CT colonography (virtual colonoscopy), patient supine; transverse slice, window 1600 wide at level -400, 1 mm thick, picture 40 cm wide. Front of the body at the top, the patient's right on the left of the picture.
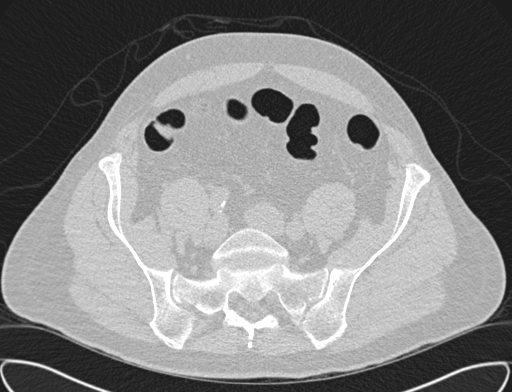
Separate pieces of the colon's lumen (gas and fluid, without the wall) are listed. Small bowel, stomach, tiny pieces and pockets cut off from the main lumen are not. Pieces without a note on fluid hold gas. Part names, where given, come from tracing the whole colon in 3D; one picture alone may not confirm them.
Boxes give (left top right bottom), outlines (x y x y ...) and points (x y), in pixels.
Height: about 6 cm below the top of the iliac crests. Colon lumen: 6 pieces.
1. Sigmoid colon, on the patient's right: outline (151 123 151 125 159 135 165 140 171 141 169 145 164 149 155 150 150 147 147 143 145 138 145 130); 1.2 cm wide.
2. Sigmoid colon, on the patient's right: (157 110 184 127); 1.2 cm wide.
3. Sigmoid colon, near the midline: (228 100 245 118); 1.2 cm wide.
4. Sigmoid colon, near the midline: (252 89 292 122); 2.1 cm wide.
5. Sigmoid colon, on the patient's left: (287 104 318 158); 1.8 cm wide.
6. Sigmoid colon, on the patient's left: (347 115 378 148); 2.1 cm wide.